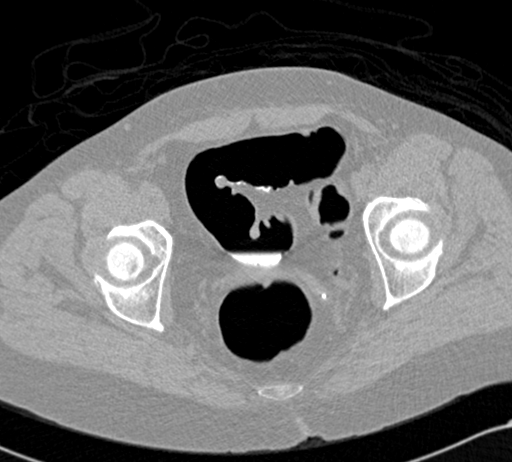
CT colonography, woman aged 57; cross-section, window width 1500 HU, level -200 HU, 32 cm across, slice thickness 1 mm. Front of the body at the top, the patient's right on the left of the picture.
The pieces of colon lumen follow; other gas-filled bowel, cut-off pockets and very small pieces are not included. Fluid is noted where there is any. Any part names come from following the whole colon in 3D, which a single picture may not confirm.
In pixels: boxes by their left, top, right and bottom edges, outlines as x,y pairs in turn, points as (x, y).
Position: supine, as the fluid layers on the posterior side.
Height: about 12 cm below the iliac crests. Colon lumen: 3 pieces.
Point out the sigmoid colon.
Across the midline, outline (326,127,336,132,344,144,342,154,326,176,299,183,290,178,285,185,275,188,243,179,229,180,223,174,214,177,218,189,230,188,232,196,241,195,253,207,254,219,248,229,252,241,261,235,261,221,269,229,272,217,290,228,291,243,281,250,275,264,265,267,261,259,246,264,234,258,234,250,220,243,189,202,186,175,190,163,204,151,239,141,294,133,309,137), 3.0 cm wide, about 5% fluid, contrast-tagged, about 700 HU, up to 11 mm deep, fluid at (l=231, t=250, r=282, b=267); on the patient's left, (l=319, t=185, r=348, b=222), 1.7 cm wide.
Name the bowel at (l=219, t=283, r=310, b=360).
Rectum, 4.4 cm wide.